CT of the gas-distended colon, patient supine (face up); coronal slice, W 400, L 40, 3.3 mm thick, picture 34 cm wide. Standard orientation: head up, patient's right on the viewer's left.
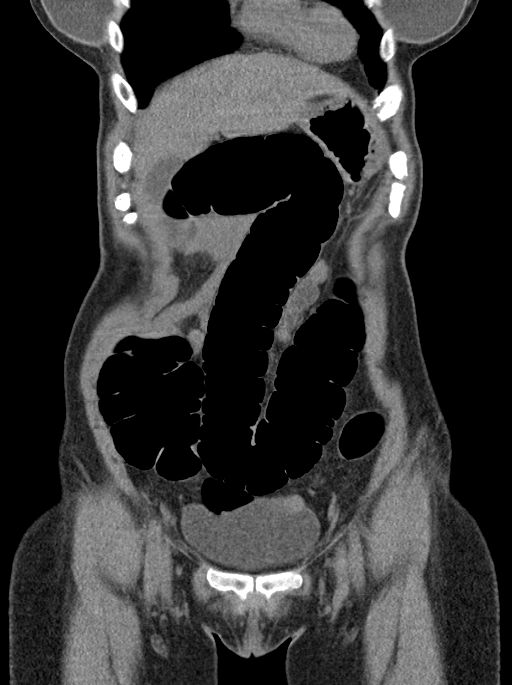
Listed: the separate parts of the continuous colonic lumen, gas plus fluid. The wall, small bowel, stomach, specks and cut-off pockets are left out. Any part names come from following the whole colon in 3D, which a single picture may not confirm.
Pixels: a box is [left, top, right, bottom], an outline [x, y, x, y, ...], a point [x, y].
The open lumen of the colon shows in 5 places.
1. Cecum near the ascending colon, on the patient's right: [99, 338, 202, 478]; 3.3 cm wide; gas only.
2. Upper cecum or lowest ascending colon, on the patient's right: [120, 339, 142, 350]; 0.5 cm wide; filled with gas.
3. Right colic (hepatic) flexure, on the patient's right: [166, 194, 184, 215]; 0.8 cm wide; gas only.
4. Transverse colon running into the right colic (hepatic) flexure, across the midline: outline [280, 134, 316, 145, 334, 166, 341, 194, 331, 233, 318, 242, 306, 270, 283, 285, 284, 302, 273, 303, 280, 308, 275, 324, 259, 325, 272, 337, 268, 347, 256, 350, 265, 353, 265, 367, 256, 375, 262, 393, 247, 426, 249, 446, 259, 446, 258, 426, 271, 423, 267, 411, 280, 392, 276, 380, 283, 354, 300, 347, 296, 335, 311, 317, 331, 302, 353, 307, 362, 340, 347, 348, 356, 354, 349, 380, 326, 381, 342, 390, 343, 404, 337, 417, 329, 417, 332, 424, 323, 425, 331, 431, 328, 439, 313, 440, 320, 447, 318, 458, 295, 477, 284, 467, 283, 484, 254, 494, 246, 482, 239, 489, 226, 476, 214, 476, 199, 452, 208, 398, 204, 348, 223, 280, 253, 224, 293, 193, 254, 211, 219, 212, 209, 198, 207, 210, 191, 212, 173, 182, 185, 165, 213, 147]; 4.8 cm wide; gas only.
5. Sigmoid colon near the descending colon, on the patient's left: [340, 417, 379, 455]; 2.0 cm wide; gas only.